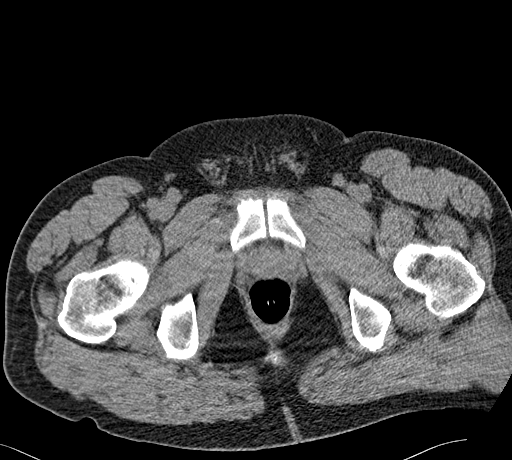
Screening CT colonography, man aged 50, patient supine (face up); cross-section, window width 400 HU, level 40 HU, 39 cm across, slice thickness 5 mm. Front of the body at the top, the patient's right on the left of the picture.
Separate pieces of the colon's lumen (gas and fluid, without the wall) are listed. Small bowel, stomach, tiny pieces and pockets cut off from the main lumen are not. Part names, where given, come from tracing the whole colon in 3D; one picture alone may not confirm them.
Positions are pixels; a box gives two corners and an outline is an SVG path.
The slice lies about 20 cm below the top of the iliac crests. Colon lumen: one piece.
| Part | Side | Place | Width | Content |
| --- | --- | --- | --- | --- |
| rectum | near the midline | x1=251 y1=282 x2=288 y2=319 | 2.7 cm | no fluid |